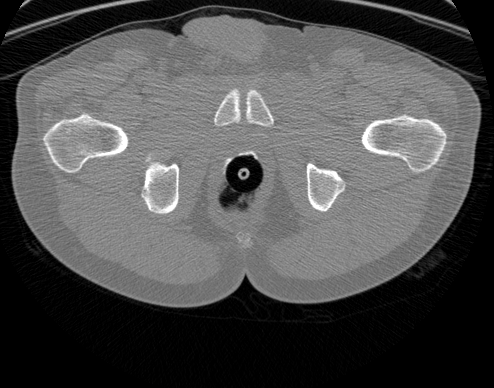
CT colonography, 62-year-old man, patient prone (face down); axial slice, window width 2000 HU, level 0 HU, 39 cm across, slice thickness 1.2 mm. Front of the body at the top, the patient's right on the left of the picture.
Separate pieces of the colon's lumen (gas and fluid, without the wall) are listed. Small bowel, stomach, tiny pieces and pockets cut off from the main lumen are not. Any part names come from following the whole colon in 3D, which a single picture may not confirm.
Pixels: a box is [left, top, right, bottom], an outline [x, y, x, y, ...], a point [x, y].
Height: about 18 cm below the top of the iliac crests. One piece of colon lumen.
1. Colon, near the midline: outline [246, 156, 251, 156, 259, 164, 261, 168, 260, 181, 253, 189, 246, 192, 241, 191, 240, 194, 236, 196, 236, 199, 230, 200, 230, 202, 222, 202, 223, 201, 221, 199, 224, 198, 222, 196, 226, 197, 226, 194, 229, 195, 231, 193, 240, 192, 231, 186, 227, 179, 228, 165, 235, 158, 243, 158]; 2.6 cm wide; gas, with bright residue at its wall.